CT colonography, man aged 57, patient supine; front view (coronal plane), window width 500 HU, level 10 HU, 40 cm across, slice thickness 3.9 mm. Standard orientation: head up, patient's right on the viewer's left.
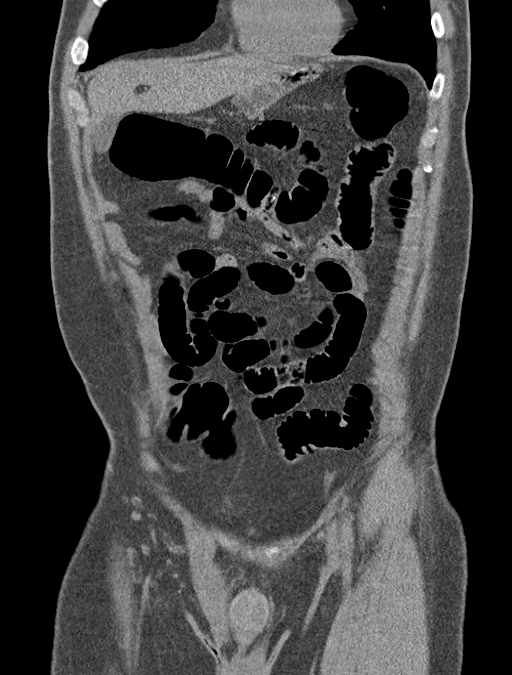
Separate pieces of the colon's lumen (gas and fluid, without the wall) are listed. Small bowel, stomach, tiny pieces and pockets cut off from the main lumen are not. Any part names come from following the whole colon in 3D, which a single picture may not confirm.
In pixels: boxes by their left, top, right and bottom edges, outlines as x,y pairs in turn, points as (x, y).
The open lumen of the colon shows in 13 places.
Colonic loop, on the patient's right, at (l=111, t=115, r=231, b=180): 4.7 cm wide, filled with gas. Colonic loop, on the patient's right, at (l=173, t=367, r=189, b=378): 0.8 cm wide, no fluid. Colonic loop, on the patient's right, at outline (206,383,219,385,227,398,227,404,219,420,220,433,216,439,222,440,220,447,214,445,214,439,209,441,212,430,210,426,196,432,192,430,192,424,187,419,181,426,180,415,184,410,185,394,192,385,198,385,198,389,201,390): 3.0 cm wide, no fluid. Colonic loop, near the midline, at outline (235,153,240,154,242,156,242,161,238,167,236,176,239,176,245,163,248,163,251,170,244,184,241,185,241,192,240,189,236,186,235,181,230,184,224,181,226,172): 0.9 cm wide, gas only. Colonic loop, near the midline, at (l=249, t=172, r=270, b=203): 1.5 cm wide, filled with gas. Colonic loop, near the midline, at outline (297,187,300,187,304,192,315,198,320,205,315,212,303,219,294,221,282,220,276,208,279,204,280,196,283,193,286,193,287,200,292,204,294,198,293,192): 1.8 cm wide, gas-filled, no fluid. Colonic loop, on the patient's left, at outline (349,398,364,404,370,414,370,418,366,419,369,427,363,427,367,434,362,435,361,441,358,439,356,445,345,448,338,445,316,445,308,440,306,444,299,446,299,452,288,452,280,440,283,438,278,434,278,429,283,423,287,423,289,417,292,420,296,413,303,413,310,420,313,411,323,413,325,418,328,413,335,413,339,417,337,426,346,428,350,423,344,416,353,418,345,410,349,405): 2.2 cm wide, filled with gas. Colonic loop, on the patient's left, at outline (305,171,311,171,325,179,326,187,324,195,320,196,309,185,300,181,299,179): 1.2 cm wide, no fluid. Colonic loop, on the patient's left, at (l=347, t=68, r=373, b=81): 0.7 cm wide, no fluid. Colonic loop, on the patient's left, at (l=347, t=72, r=407, b=137): 3.3 cm wide, gas only. Colonic loop, on the patient's left, at (l=353, t=386, r=367, b=399): 0.9 cm wide, gas only. Colonic loop, on the patient's left, at (l=392, t=199, r=406, b=206): 0.5 cm wide, gas-filled, no fluid. Colonic loop, on the patient's left, at (l=393, t=181, r=409, b=197): 1.1 cm wide, filled with gas.